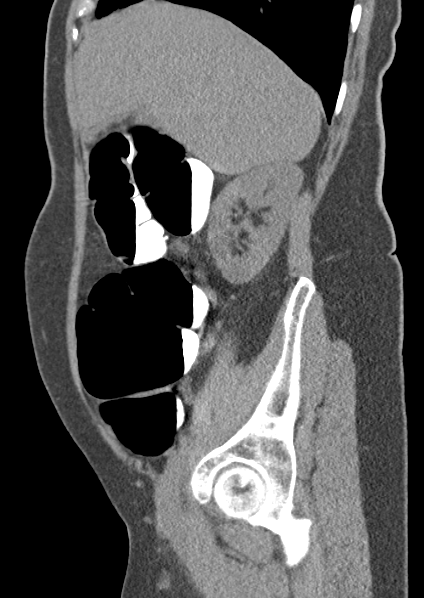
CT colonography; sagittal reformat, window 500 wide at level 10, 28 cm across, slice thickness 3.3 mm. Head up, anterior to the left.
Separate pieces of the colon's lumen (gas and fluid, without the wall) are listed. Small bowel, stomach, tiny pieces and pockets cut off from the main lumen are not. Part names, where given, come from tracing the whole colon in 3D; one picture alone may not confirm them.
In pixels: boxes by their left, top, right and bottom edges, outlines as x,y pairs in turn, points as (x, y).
Position: supine, as the fluid layers on the back side.
The plane lies 7 cm right of the midline. The open lumen of the colon shows in 4 places.
1. Ascending colon near the cecum: (l=77, t=261, r=207, b=396); 6.0 cm wide; 10% of it is fluid, tagged (2100 HU), up to 13 mm deep, fluid at (l=190, t=287, r=207, b=327) and (l=180, t=329, r=198, b=373).
2. Transverse colon running into the hepatic flexure: outline (113,135,122,136,128,145,127,155,117,156,128,175,126,183,133,190,127,200,132,202,140,197,150,215,139,225,152,220,166,237,164,252,158,258,134,262,133,255,114,253,107,232,96,217,99,199,90,195,91,160,96,148); 2.5 cm wide; 25% of it is fluid, contrast-tagged, about 970 HU, up to 23 mm deep, fluid at (l=132, t=197, r=166, b=262).
3. Cecum: (l=102, t=394, r=182, b=454); 3.5 cm wide; 5% of it is fluid, tagged bright, near 460 HU, up to 6 mm deep, fluid at (l=174, t=411, r=182, b=429).
4. Hepatic flexure running into the ascending colon: (l=133, t=130, r=212, b=234); 3.8 cm wide; about 25% fluid, contrast-tagged, about 760 HU, up to 17 mm deep, fluid at (l=187, t=159, r=212, b=232).